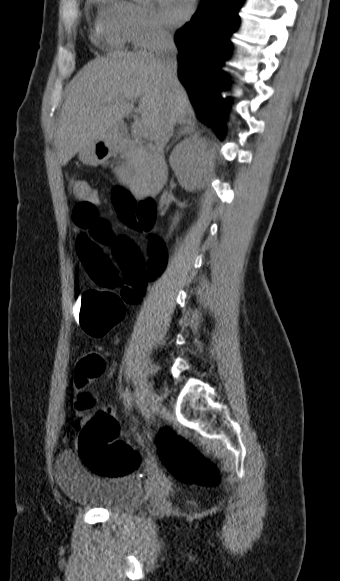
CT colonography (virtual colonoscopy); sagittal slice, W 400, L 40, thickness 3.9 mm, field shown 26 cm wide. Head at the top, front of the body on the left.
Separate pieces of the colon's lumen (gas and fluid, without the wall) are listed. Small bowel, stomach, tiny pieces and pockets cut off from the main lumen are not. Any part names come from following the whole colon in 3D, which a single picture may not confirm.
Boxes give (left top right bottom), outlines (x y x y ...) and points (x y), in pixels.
Patient prone: fluid settles along the front wall.
The plane lies 3 cm right of the midline. 3 separate pieces of colon lumen.
1. Transverse colon: (74 293 123 336); 2.6 cm wide; fluid fills about 10%, contrast-tagged, about 720 HU, up to 8 mm deep, fluid at (74 296 83 322).
2. Sigmoid colon: (79 418 136 474); 2.2 cm wide; filled with gas.
3. Upper rectum or lowest sigmoid colon: outline (164 433 168 433 172 438 185 443 191 449 209 470 207 480 182 479 171 470 160 451 159 439); 2.2 cm wide; no fluid.